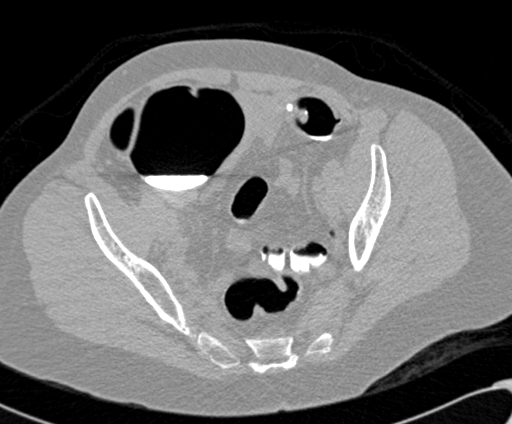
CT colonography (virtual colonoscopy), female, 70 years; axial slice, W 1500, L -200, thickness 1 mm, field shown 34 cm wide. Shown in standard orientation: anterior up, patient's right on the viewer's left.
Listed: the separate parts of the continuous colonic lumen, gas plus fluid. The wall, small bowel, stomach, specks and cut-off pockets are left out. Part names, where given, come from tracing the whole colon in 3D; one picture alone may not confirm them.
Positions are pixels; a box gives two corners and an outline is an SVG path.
Patient supine (lying on the back): fluid settles along the back wall.
The slice lies about 9 cm below the top of the iliac crests. Colon lumen: 7 pieces.
1. Ascending colon near the cecum, on the patient's right: x1=111 y1=109 x2=132 y2=148; 1.3 cm wide; gas only.
2. Cecum, on the patient's right: x1=131 y1=86 x2=243 y2=190; 5.8 cm wide; fluid fills about 10%, contrast-tagged, about 1690 HU, up to 12 mm deep, fluid at x1=145 y1=173 x2=206 y2=190.
3. Sigmoid colon, near the midline: outline M284 278H290L297 288L294 297L283 309L267 311L255 302L250 316L243 319L233 316L229 311L225 298L232 285L246 279H266L284 293L289 288Z; 2.0 cm wide; gas only.
4. Sigmoid colon, near the midline: outline M254 177L260 178L265 183V194L250 215L246 217V215L236 216L232 211L235 197L244 184Z; 1.6 cm wide; gas only.
5. Sigmoid colon, near the midline: x1=262 y1=253 x2=284 y2=269; 0.8 cm wide; fluid-filled, almost no gas, tagged (910 HU).
6. Sigmoid colon, on the patient's left: outline M312 243L321 246L325 250L324 261L318 265L309 262L308 270H294L291 267L290 252L291 251L293 254L301 257L314 259L318 255L317 252L308 253L302 250L304 251Z; 1.0 cm wide; fluid fills about 75%, tagged (840 HU), up to 14 mm deep, fluid at x1=290 y1=251 x2=325 y2=271.
7. Sigmoid colon, on the patient's left: outline M304 98L320 100L329 108L333 118L335 120H339L334 123L329 133L311 134L298 124L304 125L309 119V112L307 108L305 106H300L299 103L301 99Z; 1.7 cm wide; gas, with bright residue at its wall.